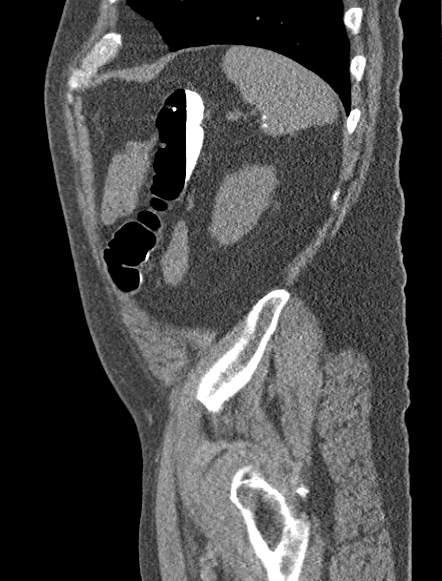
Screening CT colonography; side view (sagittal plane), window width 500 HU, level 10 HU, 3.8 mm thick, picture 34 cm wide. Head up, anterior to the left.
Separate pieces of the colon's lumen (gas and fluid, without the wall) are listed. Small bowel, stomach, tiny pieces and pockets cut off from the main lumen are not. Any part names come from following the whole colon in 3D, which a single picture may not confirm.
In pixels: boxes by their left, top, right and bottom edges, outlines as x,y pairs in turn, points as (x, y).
The fluid lies against the back wall of the bowel, so the patient is supine.
The plane lies 11 cm left of the midline. Colon lumen: 3 pieces.
1. Descending colon: outline (132,223,149,232,153,236,153,242,145,251,143,259,137,264,121,262,117,265,121,269,130,269,137,273,136,286,125,288,115,280,105,251,112,250,110,243,116,239,116,234,125,225); 2.5 cm wide; gas-filled, no fluid.
2. Descending colon: (l=140, t=212, r=157, b=226); 0.9 cm wide; gas only.
3. Descending colon running into the left colic (splenic) flexure: (l=153, t=90, r=203, b=199); 2.9 cm wide; about 35% fluid, tagged (850 HU), up to 16 mm deep, fluid at (l=183, t=90, r=203, b=180).